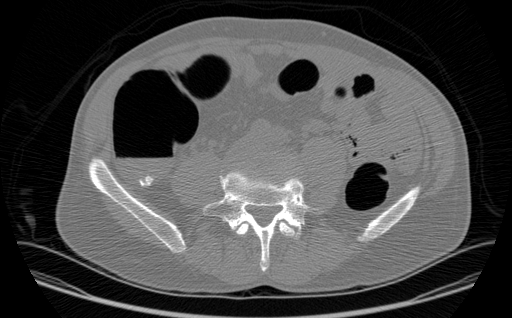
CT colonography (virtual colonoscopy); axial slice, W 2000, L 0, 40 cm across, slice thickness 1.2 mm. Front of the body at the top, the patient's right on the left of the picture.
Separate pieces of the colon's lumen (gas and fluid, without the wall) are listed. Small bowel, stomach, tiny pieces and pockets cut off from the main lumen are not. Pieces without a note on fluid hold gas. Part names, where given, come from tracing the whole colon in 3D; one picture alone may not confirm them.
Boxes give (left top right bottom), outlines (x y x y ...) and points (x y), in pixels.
Position: supine (lying on the back), as the fluid layers on the back side.
The slice lies about 1 cm below the top of the iliac crests. 4 separate pieces of colon lumen.
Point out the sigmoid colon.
On the patient's left, (279 60 317 94), 2.4 cm wide.
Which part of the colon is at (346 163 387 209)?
Sigmoid-descending junction, 2.8 cm wide.
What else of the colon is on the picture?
Ascending colon, on the patient's right, (113 70 198 188), 5.6 cm wide, about 20% fluid, up to 26 mm deep, fluid at (116 156 172 188).
Cecum near the ascending colon, on the patient's right, (178 56 228 98), 2.8 cm wide.
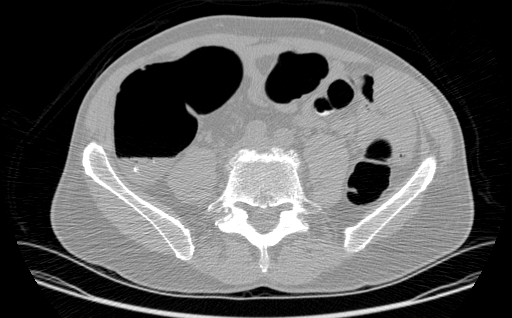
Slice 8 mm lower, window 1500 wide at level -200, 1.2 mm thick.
The open lumen of the colon shows in 5 places.
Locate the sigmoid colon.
Near the midline, (266 52 327 102), 3.2 cm wide; on the patient's left, outline (337 80 344 81 350 87 352 90 352 97 347 104 337 108 336 111 322 115 319 113 317 107 315 106 315 102 317 99 324 99 328 102 331 110 334 110 335 107 332 105 328 96 328 89 330 85), 1.8 cm wide, 10% of it is fluid, contrast-tagged, about 280 HU, up to 5 mm deep, fluid at (319 109 336 115).
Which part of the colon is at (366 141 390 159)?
Sigmoid-descending junction, 1.2 cm wide.
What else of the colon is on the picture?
Ascending colon near the cecum, on the patient's right, outline (212 46 232 51 239 59 238 86 221 105 206 113 198 113 185 102 186 111 196 120 193 138 172 155 164 174 148 182 131 181 116 162 115 107 122 83 136 70 144 71 147 65 174 62 199 48), 5.8 cm wide, fluid fills about 10%, not tagged, about 60 HU, up to 21 mm deep, fluid at (116 156 173 182).
Sigmoid-descending junction, on the patient's left, (347 162 389 204), 2.5 cm wide.
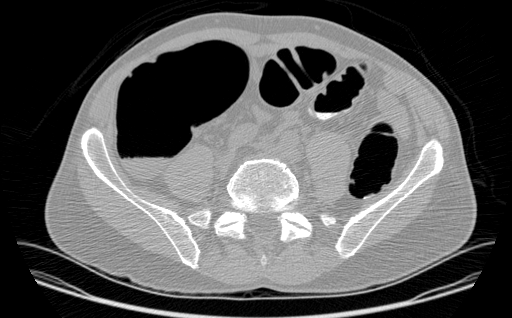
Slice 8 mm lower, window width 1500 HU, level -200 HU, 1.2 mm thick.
Colon lumen: 6 pieces.
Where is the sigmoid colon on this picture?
Near the midline, (260 60 298 106), 2.5 cm wide; on the patient's left, outline (297 47 321 50 328 53 333 57 335 62 333 70 330 73 324 70 321 73 321 80 319 82 311 79 311 86 307 88 302 87 277 54 280 50 287 49 293 61 305 74 306 71 296 49), 1.9 cm wide; on the patient's left, outline (349 67 354 68 360 75 363 80 362 86 358 89 357 94 350 99 350 105 345 107 343 112 327 118 319 118 313 113 318 95 325 96 327 94 327 86 330 82 341 82 343 80 342 75 347 73), 2.0 cm wide, fluid fills about 10%, contrast-tagged, about 480 HU, up to 7 mm deep, fluid at (313 110 342 118).
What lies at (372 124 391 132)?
Sigmoid-descending junction, 0.6 cm wide.
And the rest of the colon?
Ascending colon near the cecum, on the patient's right, outline (207 41 229 43 245 54 248 75 244 88 222 112 189 126 189 140 168 157 158 177 142 179 129 175 120 164 117 144 122 83 137 67 155 63 164 53), 6.0 cm wide, 10% of it is fluid, untagged (50 HU), up to 19 mm deep, fluid at (120 156 168 179).
Sigmoid-descending junction, on the patient's left, (349 133 397 197), 2.8 cm wide.